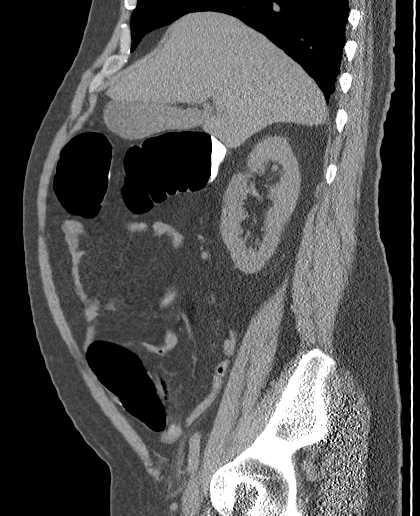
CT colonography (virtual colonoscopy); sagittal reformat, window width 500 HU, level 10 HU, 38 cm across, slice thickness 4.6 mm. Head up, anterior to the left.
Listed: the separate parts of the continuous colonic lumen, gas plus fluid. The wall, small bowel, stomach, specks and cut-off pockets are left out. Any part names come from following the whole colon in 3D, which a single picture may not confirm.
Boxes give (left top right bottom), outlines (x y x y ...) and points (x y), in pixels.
The fluid lies against the posterior wall of the bowel, so the patient is supine.
The plane lies 7 cm right of the midline. 3 separate pieces of colon lumen.
1. Transverse colon: (55 134 110 214); 4.6 cm wide; filled with gas.
2. Sigmoid colon: outline (96 343 113 345 138 361 161 405 163 427 156 429 133 414 123 404 129 401 129 396 114 392 100 380 88 358 91 347); 3.7 cm wide; filled with gas.
3. Transverse colon running into the right colic (hepatic) flexure: (124 132 225 210); 5.1 cm wide; 10% of it is fluid, contrast-tagged, about 1010 HU, fluid at (206 137 225 181).